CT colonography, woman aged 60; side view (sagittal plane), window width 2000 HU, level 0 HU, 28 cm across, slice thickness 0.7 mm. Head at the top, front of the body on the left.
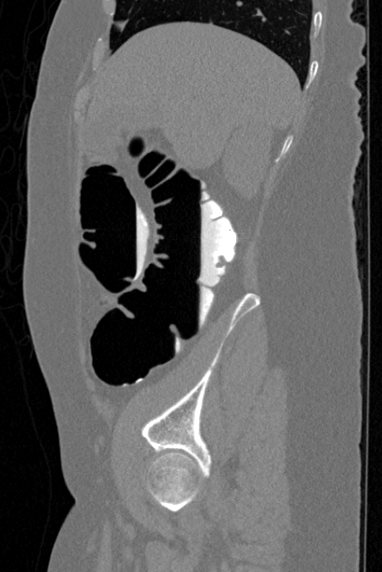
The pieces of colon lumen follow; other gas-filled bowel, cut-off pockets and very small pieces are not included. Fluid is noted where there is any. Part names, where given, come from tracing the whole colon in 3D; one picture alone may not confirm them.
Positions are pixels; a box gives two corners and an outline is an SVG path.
Patient supine (face up): fluid settles along the back wall.
The plane lies 8 cm right of the midline. The open lumen of the colon shows in 5 places.
Transverse colon at x1=79 y1=165 x2=148 y2=292: 3.9 cm wide, about 10% fluid, tagged bright, near 740 HU, up to 12 mm deep, fluid at x1=133 y1=200 x2=148 y2=277. Stretch from the ascending colon to the cecum at outline M180 170L203 182V190L222 209L236 234L235 253L232 259L217 264L225 266V272L210 288L213 297L202 328L197 326L195 333L185 338L170 323L169 331L180 341L179 351L151 366L144 376L109 384L93 366L91 337L101 319L115 308L129 319L135 317L119 303V297L133 290L146 292L145 270L150 264L163 268L159 259L169 258L165 252L154 251L165 237L158 233L163 225L155 218V208L169 204L173 198L155 203L152 191Z: 4.9 cm wide, 20% of it is fluid, contrast-tagged, about 880 HU, up to 31 mm deep, fluid at x1=195 y1=182 x2=236 y2=326 and x1=173 y1=337 x2=180 y2=352. Right colic (hepatic) flexure running into the ascending colon at x1=130 y1=139 x2=142 y2=155: 0.9 cm wide. Ascending colon near the right colic (hepatic) flexure at outline M151 152L163 155V157L143 177L140 175L139 172V164L141 159Z: 1.1 cm wide. Ascending colon near the right colic (hepatic) flexure at outline M166 161L172 162L174 165L173 168L161 180L151 186H148L145 182L146 179L151 176Z: 0.8 cm wide.